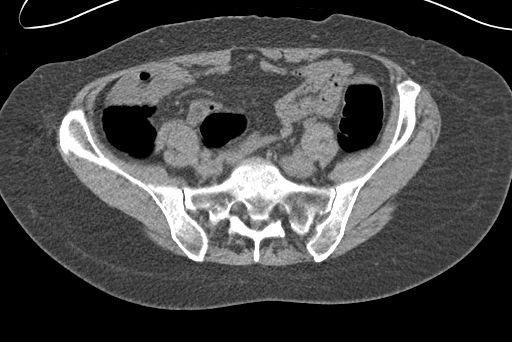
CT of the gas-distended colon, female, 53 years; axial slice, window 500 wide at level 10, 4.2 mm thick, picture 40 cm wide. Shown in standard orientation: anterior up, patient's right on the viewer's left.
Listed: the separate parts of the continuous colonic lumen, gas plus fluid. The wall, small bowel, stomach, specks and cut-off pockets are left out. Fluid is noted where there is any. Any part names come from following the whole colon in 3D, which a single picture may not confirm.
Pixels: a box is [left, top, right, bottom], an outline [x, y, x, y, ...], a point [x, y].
Position: prone (lying on the front), as the fluid layers on the front side.
Height: about 5 cm below the top of the iliac crests. 3 separate pieces of colon lumen.
1. Cecum, on the patient's right: [103, 73, 155, 153]; 3.3 cm wide; about 45% fluid, not tagged, about 40 HU, up to 32 mm deep, fluid at [103, 73, 155, 113].
2. Sigmoid colon, near the midline: [201, 115, 244, 145]; 2.3 cm wide.
3. Sigmoid-descending junction, on the patient's left: [340, 72, 381, 148]; 2.8 cm wide; 15% of it is fluid, not tagged, about 10 HU, up to 13 mm deep, fluid at [348, 72, 375, 88].